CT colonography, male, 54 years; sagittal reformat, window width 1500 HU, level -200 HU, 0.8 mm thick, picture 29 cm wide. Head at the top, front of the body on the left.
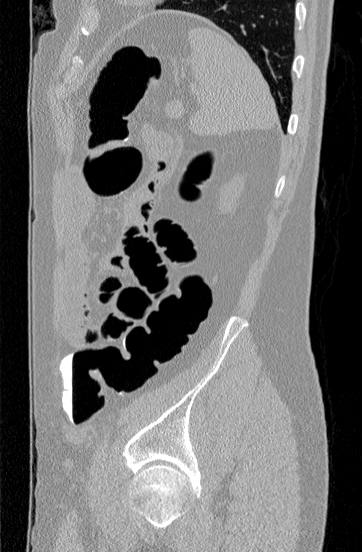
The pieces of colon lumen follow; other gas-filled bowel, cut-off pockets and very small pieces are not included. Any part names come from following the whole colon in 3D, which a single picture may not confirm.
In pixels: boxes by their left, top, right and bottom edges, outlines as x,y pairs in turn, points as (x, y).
Patient prone: fluid settles along the anterior wall.
The plane lies 10 cm left of the midline. Colon lumen: 4 pieces.
| Part | Place | Width | Content |
| --- | --- | --- | --- |
| stretch from the sigmoid colon to the descending colon | outline (189,276,199,276,207,285,211,302,195,331,186,334,187,341,180,351,163,362,154,359,156,372,131,390,118,391,106,383,97,367,90,368,87,374,99,386,96,395,103,396,103,404,83,420,72,422,62,404,66,388,60,370,63,359,78,352,114,347,123,360,129,360,128,334,136,327,150,334,149,315,158,311,161,301,170,295,180,298,180,285) | 3.1 cm | about 10% fluid, tagged (1240 HU), up to 12 mm deep, fluid at (l=60, t=354, r=74, b=422) |
| transverse colon | (l=84, t=147, r=141, b=195) | 3.2 cm | filled with gas |
| splenic flexure running into the transverse colon | outline (128,47,138,48,147,57,156,58,159,74,148,77,142,96,133,109,121,115,126,120,127,135,89,147,93,134,89,111,91,94,112,56) | 3.7 cm | gas-filled, no fluid |
| descending colon | outline (207,153,211,160,209,174,207,177,194,184,199,191,198,196,191,200,186,199,180,192,180,186,184,179,183,177,185,172,188,166,197,157) | 1.7 cm | gas-filled, no fluid |